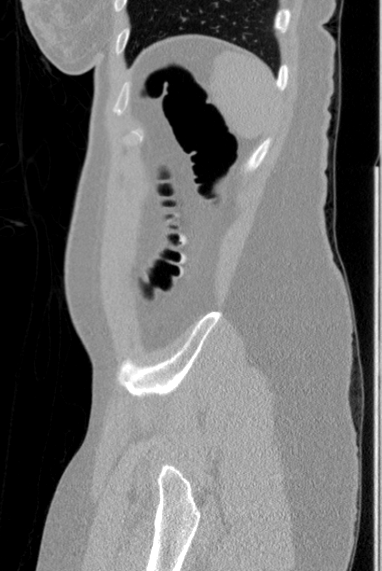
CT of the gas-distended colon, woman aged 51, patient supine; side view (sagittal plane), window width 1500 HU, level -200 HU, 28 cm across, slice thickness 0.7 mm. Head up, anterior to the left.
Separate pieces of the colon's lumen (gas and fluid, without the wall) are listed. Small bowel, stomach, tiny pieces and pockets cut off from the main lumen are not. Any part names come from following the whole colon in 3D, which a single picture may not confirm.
Positions are pixels; a box gives two corners and an outline is an SVG path.
The plane lies 10 cm left of the midline. Colon lumen: 3 pieces.
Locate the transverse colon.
Outline M160 261H163L169 265L176 266L179 270H182L181 273L180 270L178 274H171L169 276V286L165 289L161 288L157 284H151L152 283L150 277L153 275V270Z, 1.3 cm wide, no fluid; x1=165 y1=251 x2=184 y2=261, 0.6 cm wide, almost all gas.
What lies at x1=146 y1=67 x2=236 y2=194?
Descending colon running into the left colic (splenic) flexure, 3.5 cm wide, filled with gas.